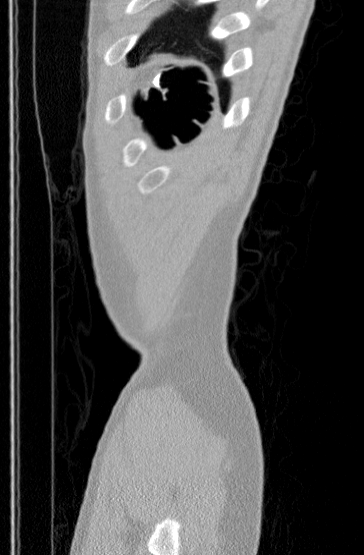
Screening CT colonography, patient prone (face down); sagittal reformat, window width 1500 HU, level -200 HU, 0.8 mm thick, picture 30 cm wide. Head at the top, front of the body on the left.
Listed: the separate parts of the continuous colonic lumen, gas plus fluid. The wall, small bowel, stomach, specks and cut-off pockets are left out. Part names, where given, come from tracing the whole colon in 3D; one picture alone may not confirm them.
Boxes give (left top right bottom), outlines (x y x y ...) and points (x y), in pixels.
The plane lies 15 cm left of the midline. The open lumen of the colon shows in one place.
1. Splenic flexure running into the transverse colon: outline (193 67 205 76 205 80 196 81 206 85 206 92 212 98 209 102 211 109 207 111 209 116 204 122 191 119 199 128 193 138 183 142 172 134 174 144 161 147 135 112 135 98 138 95 146 101 150 89 155 88 166 101 169 88 154 84 155 77 174 68); 3.2 cm wide; under 5% fluid, tagged bright, near 1150 HU, up to 7 mm deep, fluid at (153 76 161 86).